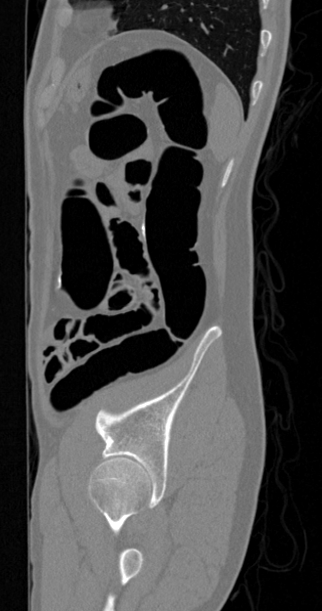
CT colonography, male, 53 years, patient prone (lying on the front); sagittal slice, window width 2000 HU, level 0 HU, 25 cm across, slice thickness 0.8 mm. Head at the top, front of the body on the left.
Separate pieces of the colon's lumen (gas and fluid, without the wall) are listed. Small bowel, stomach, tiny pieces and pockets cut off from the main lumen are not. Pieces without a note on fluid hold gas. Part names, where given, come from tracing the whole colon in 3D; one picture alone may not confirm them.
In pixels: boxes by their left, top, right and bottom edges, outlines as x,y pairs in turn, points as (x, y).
The plane lies 10 cm left of the midline. The open lumen of the colon shows in 6 places.
1. Sigmoid colon near the descending colon: outline (161,329,172,342,181,343,164,361,139,372,128,371,65,409,53,405,53,388,90,357,119,345,127,338); 2.8 cm wide.
2. Transverse colon: (l=61, t=189, r=112, b=308); 3.9 cm wide.
3. Transverse colon: (l=89, t=115, r=146, b=159); 3.1 cm wide.
4. Transverse colon near the left colic (splenic) flexure: (l=91, t=101, r=114, b=115); 1.1 cm wide.
5. Descending colon running into the left colic (splenic) flexure: outline (154,50,182,54,198,81,206,125,206,140,199,148,177,142,167,133,158,106,168,96,156,101,150,89,132,97,117,85,121,103,115,104,98,92,104,70); 3.6 cm wide.
6. Descending colon: (l=146, t=146, r=205, b=338); 4.0 cm wide; gas-filled; some tagged residue lies along the wall.